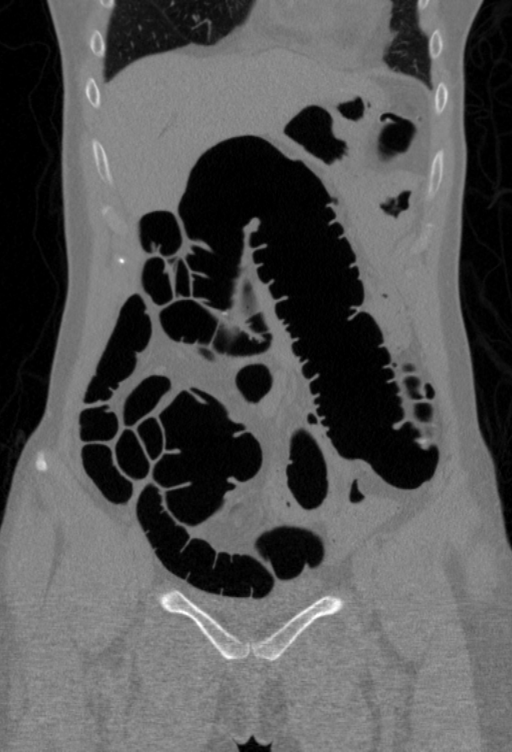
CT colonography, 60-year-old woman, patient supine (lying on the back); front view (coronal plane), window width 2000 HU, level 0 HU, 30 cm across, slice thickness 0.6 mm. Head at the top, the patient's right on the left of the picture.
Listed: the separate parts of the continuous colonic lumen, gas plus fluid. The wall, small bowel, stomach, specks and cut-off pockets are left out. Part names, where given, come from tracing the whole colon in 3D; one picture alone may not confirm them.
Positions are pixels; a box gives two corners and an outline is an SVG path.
The open lumen of the colon shows in 5 places.
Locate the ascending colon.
On the patient's right, outline M192 389L212 397L228 421L243 427L233 431V438L249 433L260 451L256 472L245 480L232 474L226 477L233 487L225 490L216 509L195 524L176 517L167 500V492L187 488L192 482L167 487L154 477L155 467L164 455H179L182 451L166 447L162 412L182 392L197 403H209Z, 3.3 cm wide, filled with gas; near the midline, x1=257 y1=527 x2=322 y2=578, 2.4 cm wide, gas-filled, no fluid.
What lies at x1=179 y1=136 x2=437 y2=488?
Transverse colon running into the right colic (hepatic) flexure, 4.7 cm wide, gas-filled, no fluid.
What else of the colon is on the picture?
Splenic flexure running into the transverse colon, on the patient's left, x1=381 y1=114 x2=412 y2=152, 1.5 cm wide, gas only.
Transverse colon, on the patient's left, x1=416 y1=404 x2=429 y2=418, 0.7 cm wide, gas-filled, no fluid.